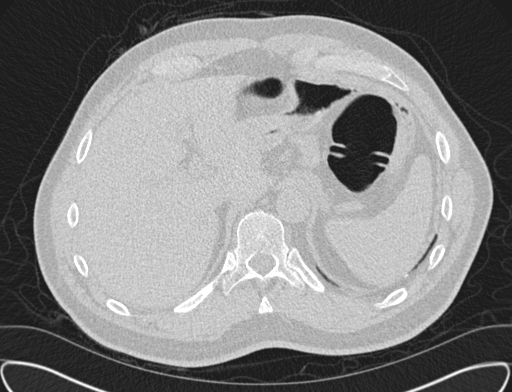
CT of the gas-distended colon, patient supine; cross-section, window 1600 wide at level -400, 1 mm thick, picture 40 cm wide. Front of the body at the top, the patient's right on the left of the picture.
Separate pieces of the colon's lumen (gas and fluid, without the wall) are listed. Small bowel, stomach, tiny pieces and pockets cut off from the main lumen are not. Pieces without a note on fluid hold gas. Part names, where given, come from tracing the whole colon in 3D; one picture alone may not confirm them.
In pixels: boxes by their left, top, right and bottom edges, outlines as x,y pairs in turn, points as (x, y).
Height: about 18 cm above the top of the iliac crests. 2 separate pieces of colon lumen.
| Part | Side | Place | Width |
| --- | --- | --- | --- |
| transverse colon | near the midline | (l=254, t=79, r=280, b=96) | 1.4 cm |
| splenic flexure | on the patient's left | (l=328, t=95, r=395, b=190) | 4.2 cm |
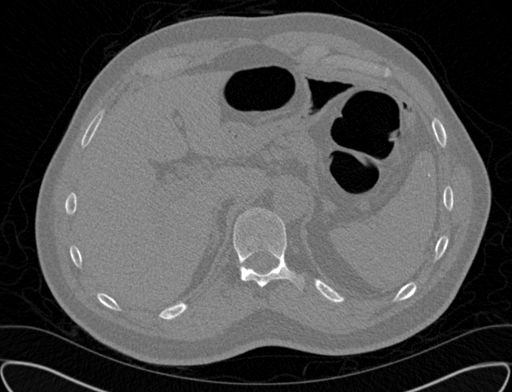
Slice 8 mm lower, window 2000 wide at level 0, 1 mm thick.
The open lumen of the colon shows in 3 places.
| Part | Side | Place | Width |
| --- | --- | --- | --- |
| transverse colon | near the midline | (l=225, t=66, r=294, b=110) | 3.3 cm |
| descending colon near the splenic flexure | on the patient's left | (l=330, t=151, r=378, b=192) | 2.4 cm |
| splenic flexure | on the patient's left | (l=331, t=91, r=398, b=158) | 4.0 cm |
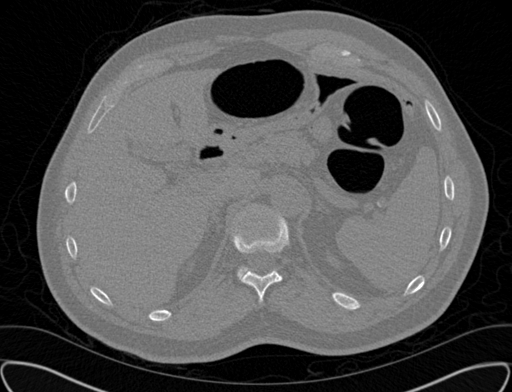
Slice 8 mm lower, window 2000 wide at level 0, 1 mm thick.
The open lumen of the colon shows in 3 places.
| Part | Side | Place | Width |
| --- | --- | --- | --- |
| transverse colon | across the midline | (l=211, t=60, r=303, b=117) | 4.2 cm |
| descending colon near the splenic flexure | on the patient's left | (l=327, t=150, r=383, b=191) | 3.1 cm |
| splenic flexure | on the patient's left | (l=338, t=86, r=402, b=148) | 3.9 cm |